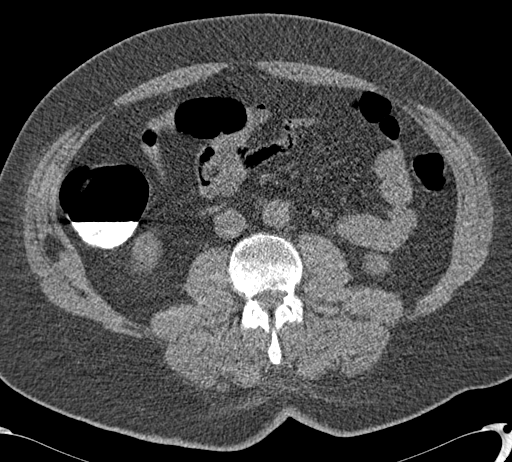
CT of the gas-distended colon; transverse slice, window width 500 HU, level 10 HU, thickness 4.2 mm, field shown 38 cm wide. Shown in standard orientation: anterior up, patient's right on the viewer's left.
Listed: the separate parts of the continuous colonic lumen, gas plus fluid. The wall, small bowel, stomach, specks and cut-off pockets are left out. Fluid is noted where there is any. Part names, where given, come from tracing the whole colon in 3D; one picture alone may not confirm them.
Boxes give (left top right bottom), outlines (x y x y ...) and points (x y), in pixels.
Patient supine: fluid settles along the posterior wall.
The slice lies about 6 cm above the iliac crests. The open lumen of the colon shows in 3 places.
Ascending colon, on the patient's right, at (60 166 147 247): 4.5 cm wide, 25% of it is fluid, contrast-tagged, about 900 HU, up to 22 mm deep, fluid at (73 218 136 247). Transverse colon, on the patient's right, at (176 99 244 136): 2.7 cm wide. Descending colon, on the patient's left, at (414 154 442 188): 1.8 cm wide.